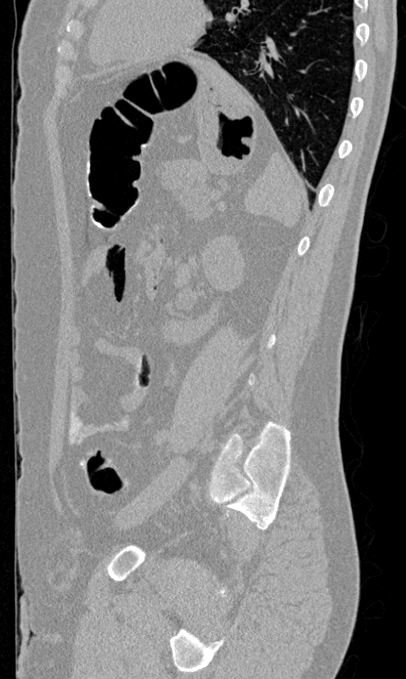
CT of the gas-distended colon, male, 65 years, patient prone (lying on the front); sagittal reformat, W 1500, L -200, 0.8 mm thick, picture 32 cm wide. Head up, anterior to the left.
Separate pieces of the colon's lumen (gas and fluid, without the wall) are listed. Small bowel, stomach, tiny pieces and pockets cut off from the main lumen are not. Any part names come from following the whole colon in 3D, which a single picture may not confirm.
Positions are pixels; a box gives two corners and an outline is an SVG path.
The plane lies 5 cm left of the midline. The open lumen of the colon shows in 3 places.
Transverse colon at outline M119 100L126 101L152 124L146 141L139 145L140 152L130 158L139 164L138 177L131 182L137 196L111 226H106L94 217L95 209L111 212L92 195L87 184L90 181L87 163L91 161V132L95 120L102 119L103 110L111 108L126 125L136 127L115 106Z: 3.6 cm wide, gas, with bright residue at its wall. Sigmoid colon at outline M99 451V456L103 461L94 471L96 472L110 468L115 472L120 481L119 488L110 493L101 489L94 488L90 480L91 477L88 471V462L91 458L95 457Z: 1.7 cm wide, no fluid. Splenic flexure running into the transverse colon at outline M171 62L181 63L195 76V89L180 106L151 113L124 96L125 90L133 81L146 75L160 103V95L152 73L158 71L165 80L163 67Z: 2.4 cm wide, gas-filled, no fluid.